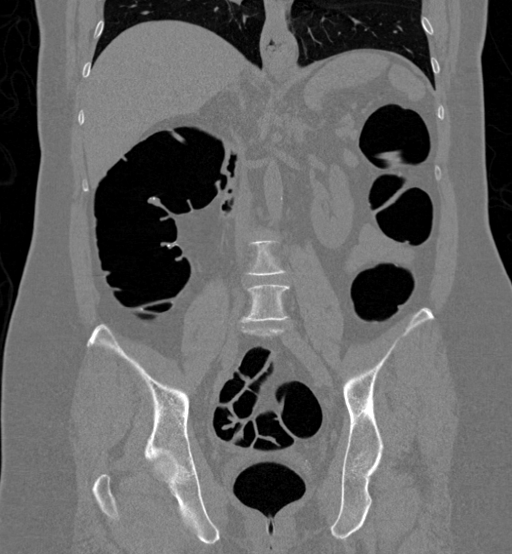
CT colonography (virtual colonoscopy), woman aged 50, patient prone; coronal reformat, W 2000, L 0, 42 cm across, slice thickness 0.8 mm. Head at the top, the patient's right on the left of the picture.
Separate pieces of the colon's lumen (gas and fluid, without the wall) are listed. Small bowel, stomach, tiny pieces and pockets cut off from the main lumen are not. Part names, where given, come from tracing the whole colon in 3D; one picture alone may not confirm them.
Boxes give (left top right bottom), outlines (x y x y ...) and points (x y), in pixels.
The open lumen of the colon shows in 8 places.
Right colic (hepatic) flexure running into the ascending colon, on the patient's right, at outline (184 127 221 142 223 158 219 173 226 181 223 188 220 178 214 181 216 193 203 207 194 208 187 198 187 212 172 212 156 195 146 199 167 214 159 217 160 221 174 221 175 239 161 241 159 246 169 250 178 247 181 253 173 259 185 258 189 275 174 296 127 306 114 293 122 289 107 281 111 272 102 268 96 232 96 191 112 167 121 159 128 160 125 154 135 145 164 131 184 143 186 139 175 131): 5.3 cm wide, gas-filled; some tagged residue lies along the wall. Upper cecum or lowest ascending colon, on the patient's right, at (146 303 170 311): 0.6 cm wide, gas only. Rectum, near the midline, at (234 463 304 515): 3.9 cm wide, gas-filled, no fluid. Rectosigmoid region at (276 381 321 437): 3.1 cm wide, gas only. Descending colon near the sigmoid colon, on the patient's left, at (351 264 413 320): 4.0 cm wide, filled with gas. Descending colon, on the patient's left, at (360 104 429 167): 3.6 cm wide, gas only. Descending colon, on the patient's left, at outline (385 175 401 178 401 185 379 206 372 208 372 204 369 198 371 192 370 191 376 179): 1.8 cm wide, gas only. Descending colon, on the patient's left, at (376 188 431 244): 3.5 cm wide, gas only.